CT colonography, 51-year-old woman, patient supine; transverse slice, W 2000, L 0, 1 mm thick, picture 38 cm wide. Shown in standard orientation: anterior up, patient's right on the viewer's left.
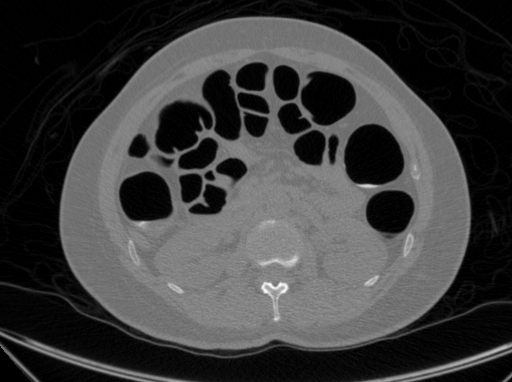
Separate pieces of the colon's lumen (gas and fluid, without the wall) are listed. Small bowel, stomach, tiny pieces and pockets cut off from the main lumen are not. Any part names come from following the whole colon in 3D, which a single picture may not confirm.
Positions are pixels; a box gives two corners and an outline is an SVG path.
Height: about 10 cm above the iliac crests. 5 separate pieces of colon lumen.
1. Ascending colon, on the patient's right: x1=120 y1=172 x2=171 y2=227; 3.5 cm wide; fluid fills about 5%, about 170 HU, up to 7 mm deep, fluid at x1=132 y1=219 x2=156 y2=227.
2. Transverse colon near the hepatic flexure, on the patient's right: x1=156 y1=102 x2=211 y2=152; 2.7 cm wide; gas-filled, no fluid.
3. Transverse colon, on the patient's left: x1=302 y1=72 x2=354 y2=124; 3.4 cm wide; no fluid.
4. Transverse colon, on the patient's left: x1=345 y1=125 x2=402 y2=187; 4.1 cm wide; under 5% fluid, tagged bright, near 420 HU, up to 4 mm deep, fluid at x1=358 y1=183 x2=377 y2=187.
5. Descending colon, on the patient's left: x1=367 y1=191 x2=413 y2=232; 3.0 cm wide; gas-filled, no fluid.